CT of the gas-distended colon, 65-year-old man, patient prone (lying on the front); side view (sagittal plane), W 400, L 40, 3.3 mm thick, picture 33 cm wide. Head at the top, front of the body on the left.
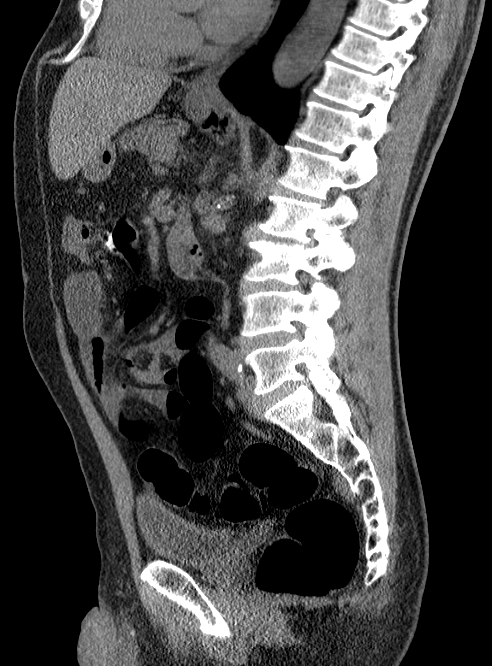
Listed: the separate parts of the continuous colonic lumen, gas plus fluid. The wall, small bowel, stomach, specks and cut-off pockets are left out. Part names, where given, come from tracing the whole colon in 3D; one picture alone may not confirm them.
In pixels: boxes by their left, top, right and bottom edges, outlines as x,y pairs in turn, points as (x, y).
The plane lies 2 cm left of the midline. Colon lumen: 5 pieces.
1. Transverse colon: (l=114, t=223, r=133, b=243); 1.0 cm wide; no fluid.
2. Sigmoid colon: outline (148,450,156,450,168,456,174,462,176,469,184,472,190,478,192,488,183,504,167,499,159,492,150,478,148,480,142,475,139,461); 2.0 cm wide; gas only.
3. Sigmoid colon: (l=224, t=491, r=258, b=520); 1.7 cm wide; no fluid.
4. Upper rectum or lowest sigmoid colon: outline (259,444,278,449,289,456,294,462,289,467,291,472,302,470,310,473,315,479,314,487,305,498,283,507,274,505,269,497,279,477,273,477,259,486,244,474,240,467,242,456,249,448); 2.4 cm wide; gas only.
5. Rectum: (l=258, t=501, r=357, b=594); 3.5 cm wide; gas-filled, no fluid.